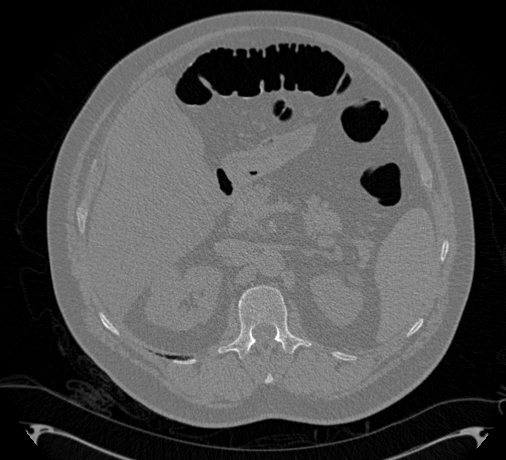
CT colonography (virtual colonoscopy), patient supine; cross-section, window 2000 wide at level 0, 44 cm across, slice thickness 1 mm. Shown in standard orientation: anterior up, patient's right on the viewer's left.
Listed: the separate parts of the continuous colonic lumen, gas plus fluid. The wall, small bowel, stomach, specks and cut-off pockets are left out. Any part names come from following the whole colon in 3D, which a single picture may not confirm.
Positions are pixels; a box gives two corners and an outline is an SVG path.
Level: about 11 cm above the top of the iliac crests. Colon lumen: 4 pieces.
| Part | Side | Place | Width | Content |
| --- | --- | --- | --- | --- |
| transverse colon | across the midline | outline M280 44H287L289 49L294 44L296 53L299 45L316 46L341 62L343 71L333 90L319 95L299 89L296 82L293 89H287L285 76L280 72L278 89L265 90L261 78L259 92L254 95H239L235 89L222 94L200 74L198 80L211 94L205 102L187 103L176 93L187 69L213 49L232 50L233 57L242 49L247 58L251 56L250 49L257 53L261 50L265 58L266 48L273 45L278 52Z | 3.5 cm | gas-filled; some tagged residue lies along the wall |
| transverse colon | on the patient's left | x1=338 y1=75 x2=349 y2=91 | 0.5 cm | gas only |
| transverse colon near the left colic (splenic) flexure | on the patient's left | x1=341 y1=101 x2=387 y2=141 | 2.9 cm | gas-filled, no fluid |
| descending colon | on the patient's left | x1=361 y1=163 x2=400 y2=205 | 2.6 cm | filled with gas |